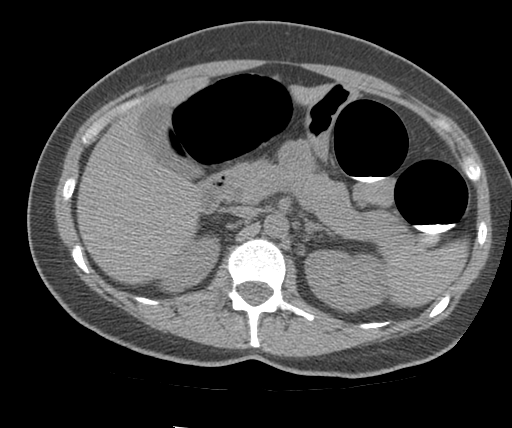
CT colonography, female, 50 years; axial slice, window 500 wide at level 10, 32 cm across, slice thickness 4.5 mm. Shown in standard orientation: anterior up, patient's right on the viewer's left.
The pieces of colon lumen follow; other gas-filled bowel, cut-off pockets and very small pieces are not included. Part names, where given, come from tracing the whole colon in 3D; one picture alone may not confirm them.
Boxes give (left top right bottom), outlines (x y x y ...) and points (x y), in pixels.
Position: supine, as the fluid layers on the back side.
The slice lies about 11 cm above the top of the iliac crests. 3 separate pieces of colon lumen.
1. Right colic (hepatic) flexure, near the midline: (173 75 290 161); 4.6 cm wide; gas only.
2. Transverse colon, on the patient's left: (335 101 406 181); 4.5 cm wide; a little fluid, tagged bright, near 730 HU, up to 4 mm deep, fluid at (354 175 383 181).
3. Descending colon near the left colic (splenic) flexure, on the patient's left: (395 161 466 232); 4.2 cm wide; 10% of it is fluid, contrast-tagged, about 1260 HU, up to 7 mm deep, fluid at (414 222 454 232).